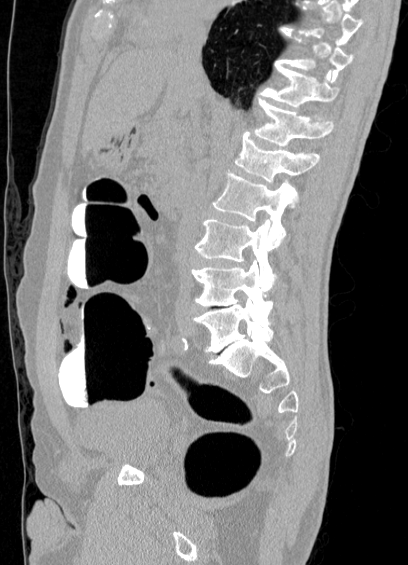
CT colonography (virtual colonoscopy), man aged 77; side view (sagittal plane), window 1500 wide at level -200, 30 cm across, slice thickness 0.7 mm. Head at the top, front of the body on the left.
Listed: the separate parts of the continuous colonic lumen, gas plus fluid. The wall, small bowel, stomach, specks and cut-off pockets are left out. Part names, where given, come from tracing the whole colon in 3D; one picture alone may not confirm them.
Boxes give (left top right bottom), outlines (x y x y ...) and points (x y), in pixels.
Position: prone (face down), as the fluid layers on the anterior side.
The plane lies 2 cm right of the midline. The open lumen of the colon shows in 4 places.
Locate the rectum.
Rectum near the sigmoid colon, outline (175 371 177 371 179 378 181 376 187 382 188 380 197 386 217 386 226 390 245 404 250 415 249 420 235 423 211 420 200 415 189 402 191 392 186 387 188 383 183 385 178 381 179 378), 2.5 cm wide, filled with gas; (185 432 259 496), 4.7 cm wide, gas only.
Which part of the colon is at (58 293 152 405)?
Cecum near the ascending colon, 5.3 cm wide, fluid fills about 20%, tagged (1100 HU), up to 24 mm deep, fluid at (58 323 89 405).
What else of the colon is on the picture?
Transverse colon, (68 179 147 286), 4.3 cm wide, fluid fills about 20%, tagged bright, near 1010 HU, up to 16 mm deep, fluid at (68 189 89 286).